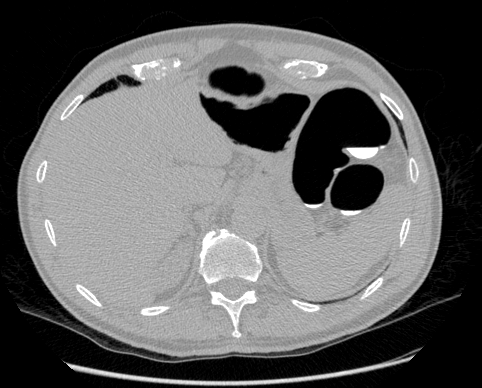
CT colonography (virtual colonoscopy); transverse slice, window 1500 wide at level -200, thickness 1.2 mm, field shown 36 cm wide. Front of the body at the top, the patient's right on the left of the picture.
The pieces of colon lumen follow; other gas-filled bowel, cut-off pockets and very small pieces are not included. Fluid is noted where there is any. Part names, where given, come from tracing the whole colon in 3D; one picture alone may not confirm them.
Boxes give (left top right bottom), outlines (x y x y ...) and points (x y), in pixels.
The fluid lies against the posterior wall of the bowel, so the patient is supine.
The slice lies about 14 cm above the top of the iliac crests. 3 separate pieces of colon lumen.
Transverse colon, near the midline, at (210 67 262 95): 2.0 cm wide. Splenic flexure running into the transverse colon, on the patient's left, at outline (344 88 361 91 372 100 388 123 389 137 369 157 357 157 343 146 340 150 347 162 332 169 320 205 308 207 293 182 298 140 318 101 327 93): 4.3 cm wide, about 5% fluid, tagged bright, near 1220 HU, up to 10 mm deep, fluid at (347 144 384 157) and (306 203 320 208). Splenic flexure, on the patient's left, at (331 165 383 215): 3.2 cm wide, 5% of it is fluid, contrast-tagged, about 830 HU, up to 6 mm deep, fluid at (339 208 361 215).